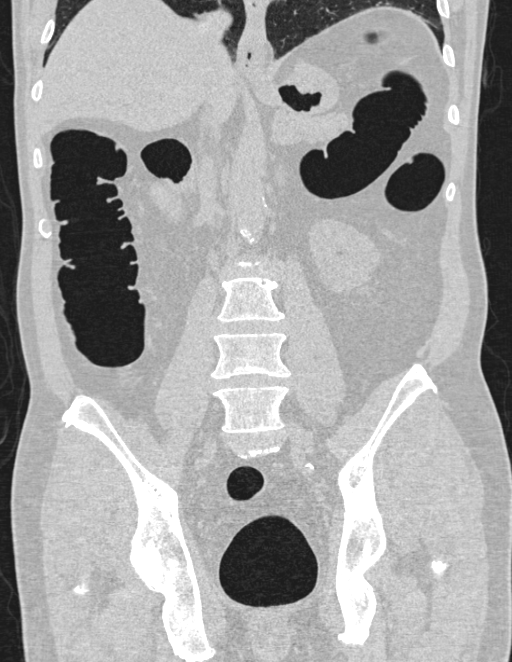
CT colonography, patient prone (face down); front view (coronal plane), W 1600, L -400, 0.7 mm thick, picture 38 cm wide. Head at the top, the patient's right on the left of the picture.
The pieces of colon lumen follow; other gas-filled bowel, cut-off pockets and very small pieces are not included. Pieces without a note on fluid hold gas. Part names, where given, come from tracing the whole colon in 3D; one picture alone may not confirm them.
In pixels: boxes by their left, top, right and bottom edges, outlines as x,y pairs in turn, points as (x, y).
The open lumen of the colon shows in 5 places.
1. Colonic loop, on the patient's right: (l=51, t=130, r=144, b=366); 5.2 cm wide.
2. Colonic loop, near the midline: (l=220, t=516, r=316, b=606); 6.3 cm wide.
3. Colonic loop, near the midline: (l=227, t=467, r=262, b=499); 2.3 cm wide.
4. Colonic loop, on the patient's left: outline (393,72,409,75,425,99,420,120,408,127,409,134,393,160,353,193,324,197,310,191,300,173,303,157,318,150,327,158,331,141,345,132,355,134,353,112,358,102,368,95,390,91,392,88,383,84); 4.1 cm wide.
5. Colonic loop, on the patient's left: (l=386, t=153, r=443, b=210); 3.4 cm wide.